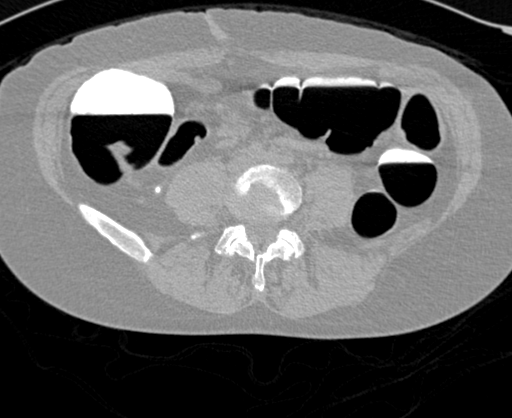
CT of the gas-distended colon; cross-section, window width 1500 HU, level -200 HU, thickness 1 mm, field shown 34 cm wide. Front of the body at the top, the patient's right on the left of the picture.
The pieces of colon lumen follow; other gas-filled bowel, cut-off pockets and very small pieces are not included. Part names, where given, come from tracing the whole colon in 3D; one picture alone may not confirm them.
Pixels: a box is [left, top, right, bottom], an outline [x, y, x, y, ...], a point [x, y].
Position: prone, as the fluid layers on the front side.
Level: at the iliac crests. Colon lumen: 5 pieces.
Loop of colon, on the patient's right, at [71, 69, 172, 183]: 4.6 cm wide, about 45% fluid, tagged bright, near 750 HU, up to 32 mm deep, fluid at [72, 69, 172, 116]. Loop of colon, on the patient's left, at [255, 77, 399, 153]: 4.2 cm wide, 15% of it is fluid, tagged bright, near 440 HU, up to 11 mm deep, fluid at [260, 77, 392, 92]. Loop of colon, on the patient's left, at [352, 193, 395, 236]: 2.6 cm wide, no fluid. Loop of colon, on the patient's left, at [379, 148, 436, 205]: 3.4 cm wide, 25% of it is fluid, tagged bright, near 710 HU, up to 13 mm deep, fluid at [379, 148, 432, 166]. Loop of colon, on the patient's left, at [402, 95, 439, 149]: 2.2 cm wide, no fluid.